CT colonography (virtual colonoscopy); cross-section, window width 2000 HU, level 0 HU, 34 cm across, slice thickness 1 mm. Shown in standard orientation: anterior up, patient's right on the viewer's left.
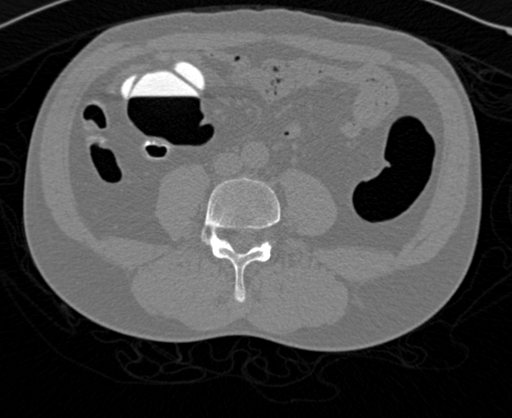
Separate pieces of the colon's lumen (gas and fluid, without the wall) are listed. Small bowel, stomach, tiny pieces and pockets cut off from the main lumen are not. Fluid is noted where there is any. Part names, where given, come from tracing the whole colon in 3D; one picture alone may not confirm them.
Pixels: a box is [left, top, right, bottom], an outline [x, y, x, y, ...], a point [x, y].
Patient prone: fluid settles along the front wall.
The slice lies about 1 cm above the top of the iliac crests. Colon lumen: 2 pieces.
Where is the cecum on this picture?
On the patient's right, [127, 62, 212, 144], 4.2 cm wide, about 40% fluid, tagged (950 HU), up to 25 mm deep, fluid at [127, 62, 198, 99].
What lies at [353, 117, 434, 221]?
Descending colon, 3.1 cm wide.